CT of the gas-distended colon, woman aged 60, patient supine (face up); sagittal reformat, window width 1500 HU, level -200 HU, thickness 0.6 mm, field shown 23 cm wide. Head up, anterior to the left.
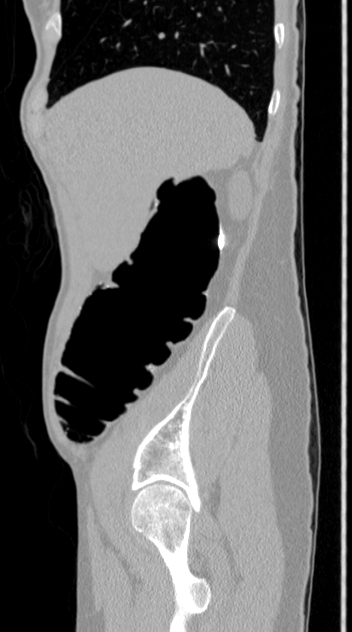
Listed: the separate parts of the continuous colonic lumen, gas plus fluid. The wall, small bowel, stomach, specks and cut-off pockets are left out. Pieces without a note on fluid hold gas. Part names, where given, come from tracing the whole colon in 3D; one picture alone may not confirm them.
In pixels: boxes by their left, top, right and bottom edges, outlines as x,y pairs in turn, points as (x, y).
The plane lies 9 cm right of the midline. Colon lumen: one piece.
1. Stretch from the right colic (hepatic) flexure to the cecum: outline (196,177,213,191,224,237,216,268,200,293,202,313,182,318,191,330,164,343,170,352,163,362,144,365,150,383,132,389,136,398,123,404,122,413,100,419,103,429,86,434,91,440,72,440,70,428,63,426,68,422,56,410,55,401,71,404,55,393,57,375,92,385,62,363,74,323,95,290,119,287,113,273,134,262,131,254,158,211,160,186); 5.5 cm wide; a little fluid, tagged bright, near 1750 HU, up to 6 mm deep, fluid at (l=216, t=225, r=224, b=251).